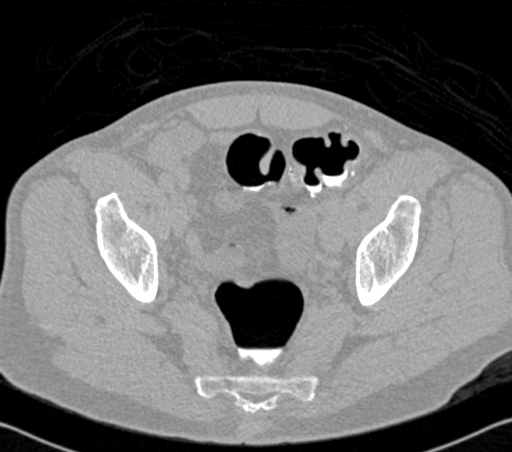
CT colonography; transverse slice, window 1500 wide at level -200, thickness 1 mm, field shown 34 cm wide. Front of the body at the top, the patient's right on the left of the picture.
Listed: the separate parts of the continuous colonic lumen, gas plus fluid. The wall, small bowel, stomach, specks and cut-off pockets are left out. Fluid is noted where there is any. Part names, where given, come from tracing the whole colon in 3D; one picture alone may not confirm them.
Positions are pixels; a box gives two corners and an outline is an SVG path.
Position: supine (face up), as the fluid layers on the back side.
The slice lies about 10 cm below the iliac crests. 3 separate pieces of colon lumen.
| Part | Side | Place | Width | Content |
| --- | --- | --- | --- | --- |
| rectum near the sigmoid colon | near the midline | x1=215 y1=281 x2=302 y2=365 | 4.2 cm | 10% of it is fluid, tagged (760 HU), up to 14 mm deep, fluid at x1=238 y1=345 x2=281 y2=365 |
| sigmoid colon | near the midline | x1=227 y1=134 x2=284 y2=185 | 2.1 cm | gas-filled; some tagged residue lies along the wall |
| sigmoid colon | on the patient's left | outline M330 133L339 134V144L342 147H347L351 141L358 150L353 158H347L343 162L342 171H345L346 175L339 185L331 186L324 183L322 169L319 166L314 167L312 172L322 184L321 188L312 194L306 187L307 166L294 156L293 146L301 139L321 138L323 145L329 148L332 144Z | 1.9 cm | about 15% fluid, contrast-tagged, about 1020 HU, up to 11 mm deep, fluid at x1=323 y1=171 x2=346 y2=186 and x1=306 y1=183 x2=322 y2=194 |
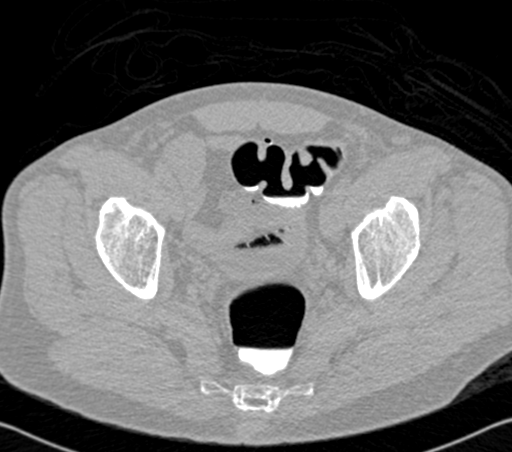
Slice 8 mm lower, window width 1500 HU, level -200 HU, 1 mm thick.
2 separate pieces of colon lumen.
| Part | Side | Place | Width | Content |
| --- | --- | --- | --- | --- |
| rectum near the sigmoid colon | near the midline | x1=230 y1=285 x2=304 y2=374 | 4.3 cm | about 25% fluid, contrast-tagged, about 860 HU, up to 20 mm deep, fluid at x1=237 y1=345 x2=291 y2=374 |
| sigmoid colon | near the midline | outline M247 143L256 145L259 162L266 159L269 147L280 148L283 161L279 179L285 191L293 186L290 167L295 153L302 167L308 166L314 159L308 149L311 146L331 149L337 160L330 165L323 157L317 156L315 160L325 177L322 191L314 194L305 184L303 189L307 200L298 206H283L264 198L263 191L268 185L265 179L252 185L242 184L237 179L232 159L235 152Z | 1.8 cm | 15% of it is fluid, tagged (740 HU), up to 10 mm deep, fluid at x1=308 y1=183 x2=323 y2=194 and x1=264 y1=193 x2=307 y2=207 |
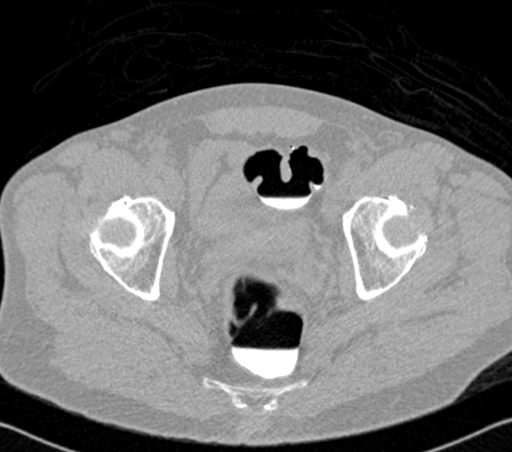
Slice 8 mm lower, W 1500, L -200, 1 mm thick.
2 separate pieces of colon lumen.
| Part | Side | Place | Width | Content |
| --- | --- | --- | --- | --- |
| rectum | near the midline | x1=233 y1=283 x2=301 y2=378 | 3.8 cm | 40% of it is fluid, contrast-tagged, about 960 HU, up to 22 mm deep, fluid at x1=233 y1=345 x2=296 y2=378 |
| sigmoid colon | near the midline | outline M302 146L306 148V155L316 159L321 166L320 187L314 188V182L310 179L307 182L309 197L297 208L283 209L266 204L258 191L263 176L258 174L249 180L245 175V164L256 153L272 150L281 157L278 163L279 178L283 183H288L293 176L289 162L291 154Z | 1.8 cm | 20% of it is fluid, tagged (830 HU), up to 11 mm deep, fluid at x1=261 y1=193 x2=309 y2=209 |